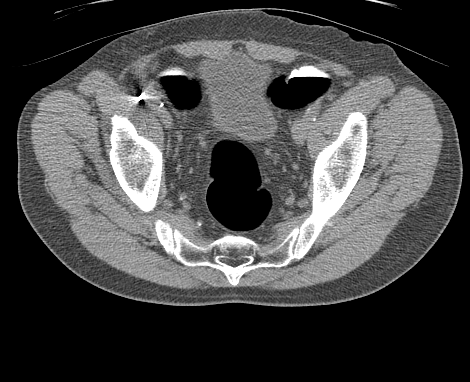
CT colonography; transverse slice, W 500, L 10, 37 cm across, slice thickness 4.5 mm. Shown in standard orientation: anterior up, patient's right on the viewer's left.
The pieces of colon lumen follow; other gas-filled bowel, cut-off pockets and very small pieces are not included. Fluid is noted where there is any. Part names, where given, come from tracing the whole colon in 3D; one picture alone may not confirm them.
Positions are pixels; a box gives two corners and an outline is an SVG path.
Patient prone (lying on the front): fluid settles along the front wall.
The slice lies about 10 cm below the top of the iliac crests. 3 separate pieces of colon lumen.
1. Colon, on the patient's right: outline M170 71H177L181 73L180 77L183 79L185 85L193 87L192 88L195 92V100L192 102L190 100L180 102L174 98L170 92L168 85L169 84L166 81L170 77V75L165 73Z; 1.4 cm wide; 15% of it is fluid, contrast-tagged, about 350 HU, up to 5 mm deep, fluid at x1=165 y1=71 x2=181 y2=76.
2. Colon, near the midline: x1=207 y1=142 x2=270 y2=228; 3.8 cm wide.
3. Colon, on the patient's left: x1=272 y1=67 x2=326 y2=107; 2.5 cm wide; fluid fills about 20%, tagged (690 HU), up to 10 mm deep, fluid at x1=289 y1=67 x2=326 y2=79.
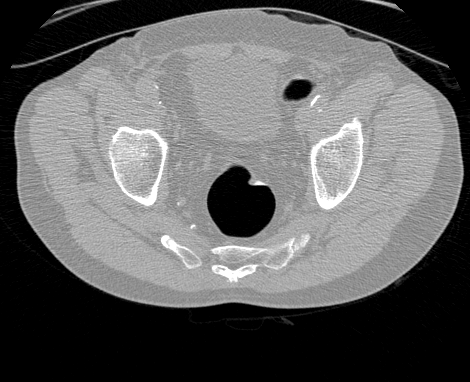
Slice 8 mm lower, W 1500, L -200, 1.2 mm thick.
2 separate pieces of colon lumen.
1. Colon, near the midline: x1=207 y1=167 x2=274 y2=236; 4.2 cm wide; gas, with bright residue at its wall.
2. Colon, on the patient's left: outline M296 76L304 77H302L301 80L309 83L310 90L307 91L308 93L305 96L298 98H289L287 97L285 92L287 91L286 89L292 84V82L299 80L298 77H295Z; 1.4 cm wide.
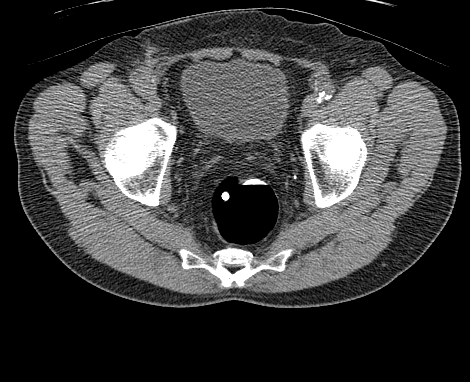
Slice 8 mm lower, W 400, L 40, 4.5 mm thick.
Colon lumen: one piece.
1. Colon, near the midline: x1=220 y1=185 x2=277 y2=242; 3.7 cm wide; gas-filled; some tagged residue lies along the wall.